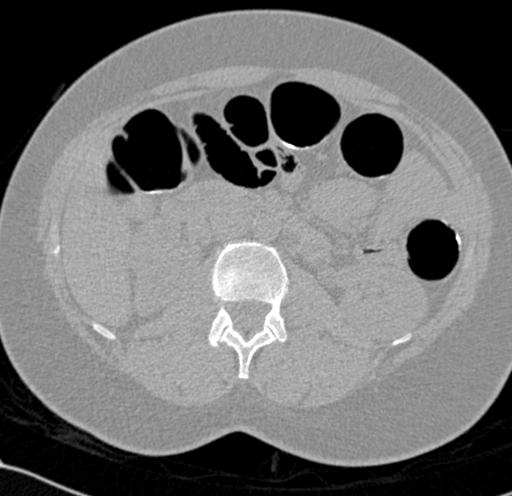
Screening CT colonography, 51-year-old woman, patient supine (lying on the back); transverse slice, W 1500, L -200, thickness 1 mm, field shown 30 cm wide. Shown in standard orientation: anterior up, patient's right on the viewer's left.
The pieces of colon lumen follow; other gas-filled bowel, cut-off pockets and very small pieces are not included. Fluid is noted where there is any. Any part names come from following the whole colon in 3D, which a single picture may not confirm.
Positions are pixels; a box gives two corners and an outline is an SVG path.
Level: about 7 cm above the top of the iliac crests. The open lumen of the colon shows in 6 places.
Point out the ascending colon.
On the patient's right, x1=107 y1=163 x2=132 y2=191, 0.8 cm wide; on the patient's right, x1=113 y1=110 x2=181 y2=194, 3.4 cm wide, under 5% fluid, up to 5 mm deep, fluid at x1=147 y1=187 x2=174 y2=194; on the patient's right, x1=188 y1=140 x2=198 y2=161, 0.6 cm wide.
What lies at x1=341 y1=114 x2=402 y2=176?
Transverse colon, 3.5 cm wide.
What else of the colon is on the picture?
Transverse colon, on the patient's left, x1=271 y1=82 x2=339 y2=146, 3.5 cm wide, gas, with bright residue at its wall.
Descending colon, on the patient's left, x1=407 y1=220 x2=458 y2=279, 2.8 cm wide.